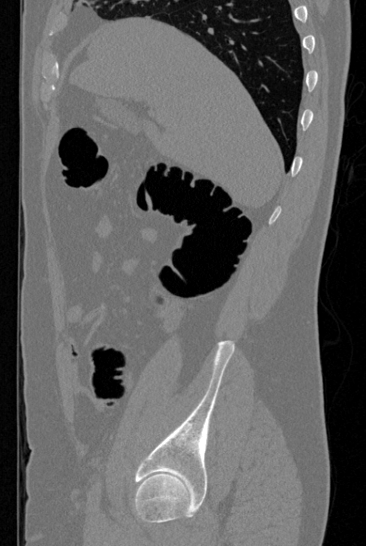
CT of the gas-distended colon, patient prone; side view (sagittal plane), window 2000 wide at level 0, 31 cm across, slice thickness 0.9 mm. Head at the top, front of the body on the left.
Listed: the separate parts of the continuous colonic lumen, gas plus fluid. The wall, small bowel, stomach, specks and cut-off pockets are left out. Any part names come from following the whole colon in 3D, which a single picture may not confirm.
Pixels: a box is [left, top, right, bottom], an outline [x, y, x, y, ...], a point [x, y].
The plane lies 7 cm right of the midline. Colon lumen: 3 pieces.
1. Transverse colon: [59, 128, 107, 186]; 3.0 cm wide; no fluid.
2. Sigmoid colon: [92, 349, 124, 397]; 1.8 cm wide; gas-filled, no fluid.
3. Stretch from the right colic (hepatic) flexure to the upper cecum or lowest ascending colon: outline [158, 164, 165, 165, 164, 177, 171, 167, 179, 168, 182, 180, 191, 174, 191, 188, 196, 180, 209, 180, 210, 196, 220, 187, 230, 198, 222, 211, 236, 208, 241, 211, 236, 217, 250, 222, 234, 271, 216, 288, 180, 296, 159, 277, 167, 266, 186, 282, 173, 252, 197, 224, 154, 210, 145, 188, 146, 210, 138, 205, 139, 188]; 4.7 cm wide; gas only.